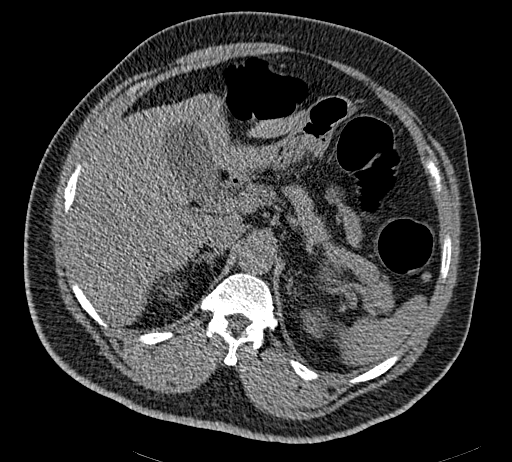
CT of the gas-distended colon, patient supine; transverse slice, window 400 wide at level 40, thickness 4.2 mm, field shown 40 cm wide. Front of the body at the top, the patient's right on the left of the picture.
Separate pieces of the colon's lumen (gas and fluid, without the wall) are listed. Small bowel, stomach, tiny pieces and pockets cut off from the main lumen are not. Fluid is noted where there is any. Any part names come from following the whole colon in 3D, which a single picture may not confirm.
Positions are pixels; a box gives two corners and an outline is an SVG path.
The slice lies about 15 cm above the top of the iliac crests. 4 separate pieces of colon lumen.
1. Transverse colon, near the midline: x1=229 y1=61 x2=304 y2=117; 3.2 cm wide.
2. Transverse colon, on the patient's left: x1=338 y1=118 x2=391 y2=169; 3.0 cm wide.
3. Transverse colon near the splenic flexure, on the patient's left: outline M392 156L396 159V161L388 168L391 173L389 175L391 179L390 182L383 191L379 190L375 194L370 195L367 192L369 189L366 185L363 184L364 180L359 176V173L365 171L369 172L380 167L381 162L389 159Z; 1.7 cm wide.
4. Descending colon near the splenic flexure, on the patient's left: x1=379 y1=220 x2=430 y2=272; 3.6 cm wide.